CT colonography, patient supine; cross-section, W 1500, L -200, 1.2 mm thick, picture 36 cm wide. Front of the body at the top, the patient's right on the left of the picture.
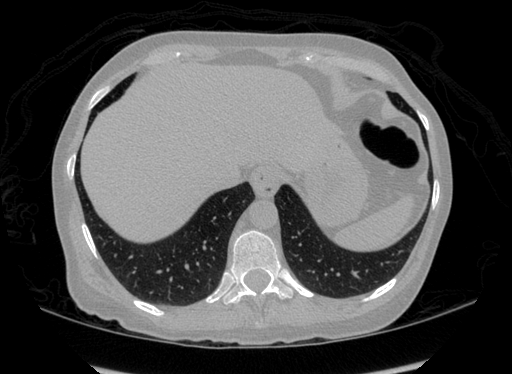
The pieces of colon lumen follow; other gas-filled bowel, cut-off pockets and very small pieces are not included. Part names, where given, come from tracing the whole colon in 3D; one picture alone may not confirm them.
In pixels: boxes by their left, top, right and bottom edges, outlines as x,y pairs in turn, points as (x, y).
Height: about 18 cm above the top of the iliac crests. The open lumen of the colon shows in one place.
Left colic (splenic) flexure, on the patient's left, at outline (366,122,378,127,380,130,391,127,400,130,407,139,413,141,417,151,416,161,410,166,403,167,392,163,387,158,376,155,364,144,360,133): 2.2 cm wide, gas only.